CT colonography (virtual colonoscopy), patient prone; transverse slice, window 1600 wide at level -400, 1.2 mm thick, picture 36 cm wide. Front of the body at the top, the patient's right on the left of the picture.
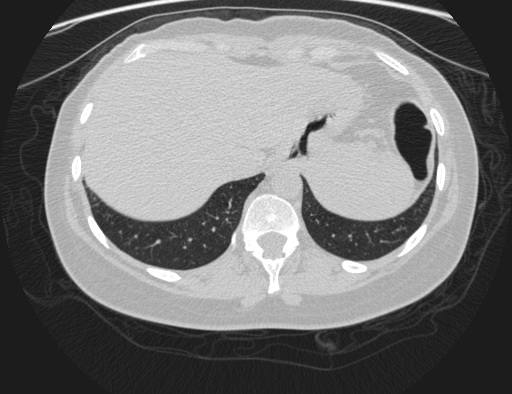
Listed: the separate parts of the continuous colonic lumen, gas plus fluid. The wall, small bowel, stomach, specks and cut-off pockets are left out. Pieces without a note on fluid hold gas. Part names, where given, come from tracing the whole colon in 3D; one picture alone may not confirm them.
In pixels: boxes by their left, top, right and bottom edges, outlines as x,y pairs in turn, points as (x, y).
The slice lies about 17 cm above the iliac crests. Colon lumen: one piece.
Splenic flexure, on the patient's left, at (l=395, t=104, r=430, b=179): 2.3 cm wide.
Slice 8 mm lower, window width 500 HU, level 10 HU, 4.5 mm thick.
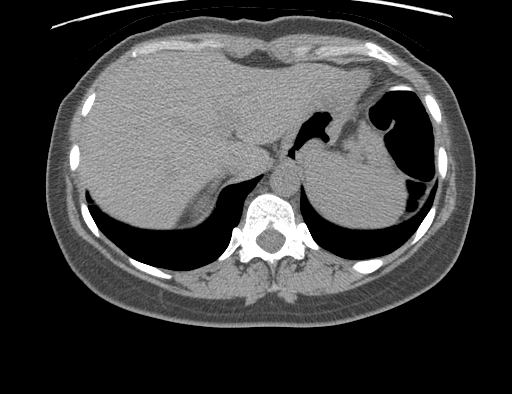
Colon lumen: 2 pieces.
Splenic flexure, on the patient's left, at outline (396,86,410,89,430,124,433,168,430,178,409,174,398,165,385,140,397,125,396,119,390,116,385,128,378,127,371,119,371,109): 3.1 cm wide, a little fluid, tagged bright, near 320 HU, up to 5 mm deep, fluid at (l=391, t=86, r=410, b=92). Descending colon near the splenic flexure, on the patient's left, at (l=409, t=183, r=423, b=193): 0.7 cm wide.
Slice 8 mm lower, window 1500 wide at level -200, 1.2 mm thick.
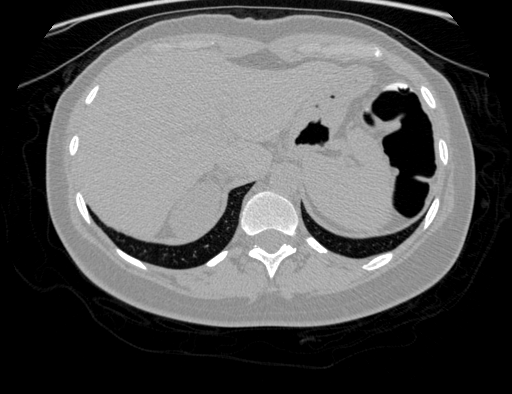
The open lumen of the colon shows in one place.
Descending colon running into the splenic flexure, on the patient's left, at outline (394,83,407,85,417,97,430,123,432,137,435,168,430,176,412,176,426,183,428,189,421,208,410,217,394,205,400,170,391,165,383,145,386,136,402,127,405,114,401,112,384,120,372,109,383,89): 3.1 cm wide, fluid fills about 5%, contrast-tagged, about 420 HU, up to 7 mm deep, fluid at (l=383, t=83, r=410, b=92).